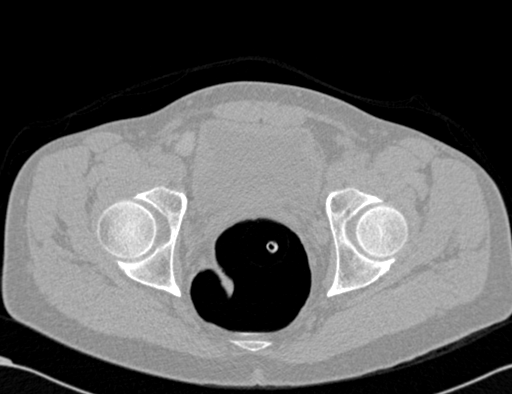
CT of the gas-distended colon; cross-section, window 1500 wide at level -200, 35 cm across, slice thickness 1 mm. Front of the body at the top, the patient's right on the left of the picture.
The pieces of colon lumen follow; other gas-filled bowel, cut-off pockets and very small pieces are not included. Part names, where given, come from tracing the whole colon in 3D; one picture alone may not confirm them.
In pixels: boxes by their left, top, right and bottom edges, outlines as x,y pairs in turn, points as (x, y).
The fluid lies against the back wall of the bowel, so the patient is supine (face up).
Height: about 15 cm below the top of the iliac crests. Colon lumen: one piece.
1. Rectum, near the midline: (l=191, t=220, r=310, b=336); 5.3 cm wide; a little fluid, untagged (60 HU), up to 5 mm deep, fluid at (l=231, t=330, r=266, b=336).